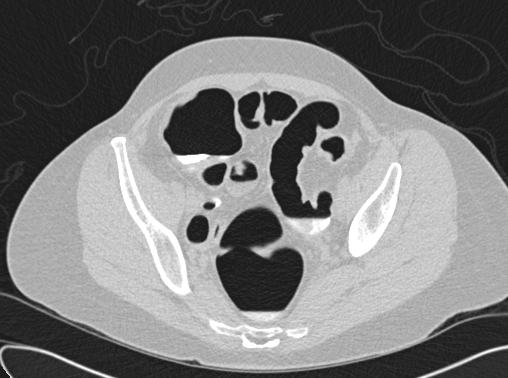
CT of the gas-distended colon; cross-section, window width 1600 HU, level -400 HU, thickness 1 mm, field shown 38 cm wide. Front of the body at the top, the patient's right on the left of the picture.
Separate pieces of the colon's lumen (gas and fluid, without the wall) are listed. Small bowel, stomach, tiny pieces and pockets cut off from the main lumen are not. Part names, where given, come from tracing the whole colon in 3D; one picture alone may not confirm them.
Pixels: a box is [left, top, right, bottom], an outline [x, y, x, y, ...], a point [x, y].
Position: supine (lying on the back), as the fluid layers on the back side.
The slice lies about 10 cm below the iliac crests. Colon lumen: 4 pieces.
| Part | Side | Place | Width | Content |
| --- | --- | --- | --- | --- |
| cecum | on the patient's right | [164, 89, 241, 163] | 4.5 cm | fluid fills about 5%, contrast-tagged, about 1420 HU, up to 8 mm deep, fluid at [176, 153, 211, 163] |
| rectum near the sigmoid colon | near the midline | outline [258, 208, 275, 216, 281, 233, 262, 245, 249, 246, 249, 250, 269, 259, 276, 251, 290, 249, 298, 253, 302, 262, 299, 282, 283, 308, 284, 313, 271, 320, 253, 320, 237, 306, 225, 289, 216, 264, 217, 257, 233, 249, 220, 244, 230, 224, 243, 212] | 4.3 cm | about 5% fluid, contrast-tagged, about 220 HU, up to 9 mm deep, fluid at [247, 309, 284, 320] |
| sigmoid colon | on the patient's left | outline [316, 102, 332, 104, 338, 119, 326, 128, 316, 124, 312, 143, 301, 147, 302, 156, 296, 165, 294, 180, 301, 203, 308, 201, 315, 210, 319, 195, 329, 194, 331, 218, 329, 225, 317, 233, 299, 233, 288, 224, 287, 215, 274, 195, 272, 186, 275, 182, 270, 165, 273, 146, 284, 129, 303, 108] | 2.2 cm | fluid fills about 15%, tagged bright, near 270 HU, up to 14 mm deep, fluid at [286, 215, 331, 233] |
| sigmoid colon | on the patient's left | outline [333, 137, 340, 138, 343, 144, 343, 151, 340, 156, 334, 160, 333, 154, 330, 151, 324, 149, 321, 145, 323, 141] | 1.2 cm | filled with gas |